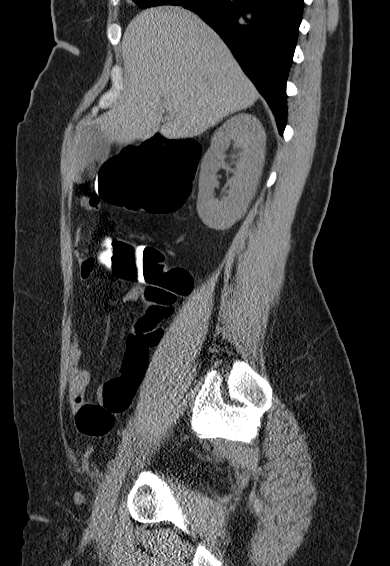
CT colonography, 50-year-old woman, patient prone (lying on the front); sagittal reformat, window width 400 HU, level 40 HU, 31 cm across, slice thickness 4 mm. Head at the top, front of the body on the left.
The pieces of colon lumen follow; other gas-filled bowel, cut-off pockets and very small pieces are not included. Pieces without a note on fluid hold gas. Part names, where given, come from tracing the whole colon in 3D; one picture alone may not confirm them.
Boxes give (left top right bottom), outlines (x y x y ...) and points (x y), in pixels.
The plane lies 4 cm right of the midline. 2 separate pieces of colon lumen.
1. Transverse colon running into the hepatic flexure: (94 135 200 212); 5.0 cm wide; under 5% fluid, contrast-tagged, about 330 HU, up to 5 mm deep, fluid at (94 175 99 193).
2. Cecum near the ascending colon: outline (114 242 116 244 122 244 130 248 134 276 129 276 126 274 124 275 116 271 113 258 110 259 110 262 106 260 107 254 110 252 114 252 116 249 117 245 114 245); 1.5 cm wide; 10% of it is fluid, tagged (680 HU), up to 6 mm deep, fluid at (106 252 113 262).